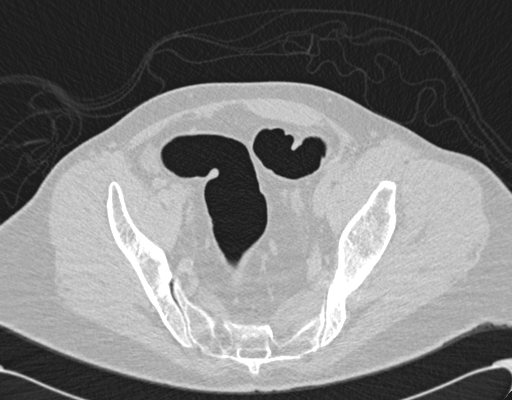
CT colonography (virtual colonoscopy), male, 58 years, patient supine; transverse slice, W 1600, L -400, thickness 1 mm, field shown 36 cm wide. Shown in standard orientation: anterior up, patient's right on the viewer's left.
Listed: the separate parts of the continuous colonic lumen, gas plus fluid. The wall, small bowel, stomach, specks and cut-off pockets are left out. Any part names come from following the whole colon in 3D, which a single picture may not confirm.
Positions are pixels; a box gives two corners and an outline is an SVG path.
Height: about 10 cm below the iliac crests. 2 separate pieces of colon lumen.
| Part | Side | Place | Width | Content |
| --- | --- | --- | --- | --- |
| sigmoid colon near the rectum | near the midline | outline M197 135L221 136L241 143L265 201L263 231L234 261L226 257L216 239L205 198L206 185L219 175V169L212 167L205 175L181 176L163 161L162 150L168 143L177 137Z | 3.9 cm | gas only |
| sigmoid colon | near the midline | x1=253 y1=129 x2=324 y2=178 | 2.5 cm | gas only |